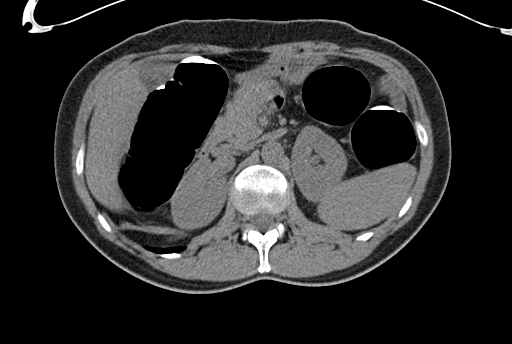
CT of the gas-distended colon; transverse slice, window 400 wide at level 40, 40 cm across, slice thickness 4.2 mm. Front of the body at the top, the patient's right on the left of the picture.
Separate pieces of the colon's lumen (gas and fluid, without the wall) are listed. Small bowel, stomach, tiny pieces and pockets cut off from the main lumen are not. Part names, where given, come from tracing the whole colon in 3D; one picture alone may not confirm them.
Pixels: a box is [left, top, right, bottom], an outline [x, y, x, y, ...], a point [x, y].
The fluid lies against the anterior wall of the bowel, so the patient is prone (face down).
The slice lies about 11 cm above the top of the iliac crests. The open lumen of the colon shows in 3 places.
Transverse colon running into the right colic (hepatic) flexure, on the patient's right, at outline [190, 57, 211, 60, 219, 67, 226, 78, 225, 94, 203, 138, 192, 148, 193, 154, 182, 167, 170, 195, 165, 200, 163, 196, 157, 197, 157, 204, 134, 204, 122, 183, 122, 172, 127, 160, 134, 157, 130, 151, 142, 110, 149, 96, 164, 90, 167, 83, 173, 82, 181, 89, 184, 86, 175, 74, 182, 60]: 5.1 cm wide, a little fluid, contrast-tagged, about 920 HU, up to 6 mm deep, fluid at [181, 57, 214, 64]. Transverse colon, on the patient's left, at [303, 68, 368, 123]: 4.2 cm wide, filled with gas. Descending colon, on the patient's left, at [352, 106, 414, 165]: 4.3 cm wide, a little fluid, tagged (780 HU), up to 4 mm deep, fluid at [372, 106, 392, 110].
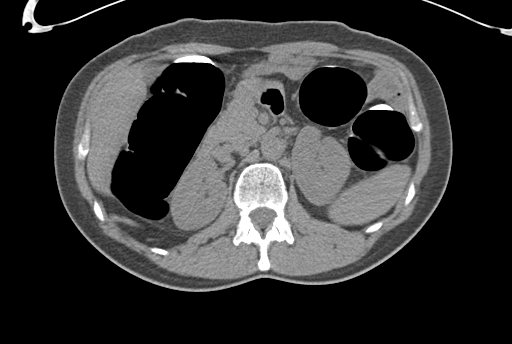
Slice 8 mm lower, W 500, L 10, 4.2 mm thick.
The open lumen of the colon shows in 4 places.
Transverse colon running into the right colic (hepatic) flexure, on the patient's right, at outline [190, 56, 209, 59, 220, 73, 223, 88, 219, 108, 172, 187, 157, 200, 166, 204, 165, 212, 157, 217, 146, 216, 130, 209, 115, 193, 113, 173, 122, 153, 136, 152, 130, 147, 129, 137, 146, 102, 160, 95, 189, 99, 177, 84, 165, 89, 162, 77, 175, 60]: 5.0 cm wide, a little fluid, contrast-tagged, about 1040 HU, up to 7 mm deep, fluid at [175, 56, 211, 64]. Transverse colon, on the patient's left, at [300, 68, 365, 124]: 4.4 cm wide, filled with gas. Descending colon, on the patient's left, at outline [352, 138, 365, 146, 379, 161, 382, 162, 382, 164, 372, 169, 363, 168, 358, 165, 354, 161, 349, 150, 349, 141]: 1.4 cm wide, gas-filled, no fluid. Descending colon, on the patient's left, at outline [378, 105, 388, 106, 403, 116, 413, 139, 412, 147, 404, 157, 392, 156, 388, 148, 367, 139, 354, 130, 355, 122, 372, 107]: 3.0 cm wide, about 5% fluid, tagged bright, near 990 HU, up to 5 mm deep, fluid at [370, 105, 393, 111].
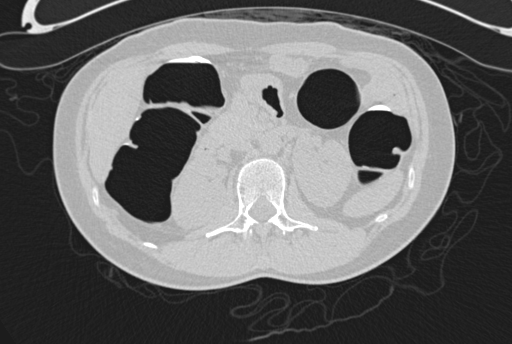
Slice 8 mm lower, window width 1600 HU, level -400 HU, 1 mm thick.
The open lumen of the colon shows in 6 places.
Right colic (hepatic) flexure, on the patient's right, at outline [164, 108, 179, 110, 199, 128, 194, 132, 195, 140, 185, 162, 170, 180, 169, 215, 164, 220, 147, 221, 126, 210, 108, 192, 105, 183, 120, 148, 139, 146, 130, 132, 142, 113]: 4.7 cm wide, filled with gas. Transverse colon, on the patient's right, at [144, 56, 223, 106]: 3.5 cm wide, fluid fills about 10%, contrast-tagged, about 770 HU, up to 7 mm deep, fluid at [168, 56, 209, 64]. Transverse colon near the right colic (hepatic) flexure, on the patient's right, at [193, 112, 209, 122]: 0.6 cm wide, no fluid. Transverse colon, on the patient's left, at [297, 69, 358, 128]: 4.4 cm wide, no fluid. Descending colon, on the patient's left, at [349, 105, 410, 168]: 3.6 cm wide, 5% of it is fluid, tagged bright, near 950 HU, up to 6 mm deep, fluid at [369, 105, 392, 112]. Descending colon, on the patient's left, at [359, 171, 380, 182]: 0.9 cm wide, gas-filled, no fluid.